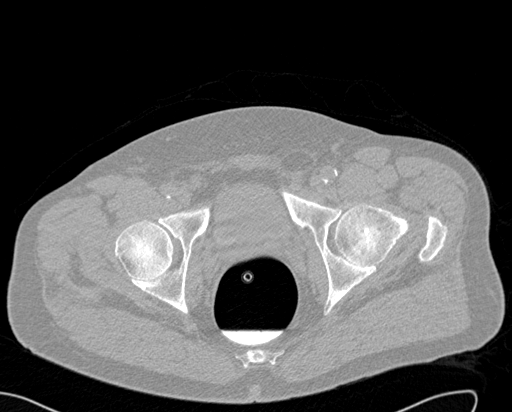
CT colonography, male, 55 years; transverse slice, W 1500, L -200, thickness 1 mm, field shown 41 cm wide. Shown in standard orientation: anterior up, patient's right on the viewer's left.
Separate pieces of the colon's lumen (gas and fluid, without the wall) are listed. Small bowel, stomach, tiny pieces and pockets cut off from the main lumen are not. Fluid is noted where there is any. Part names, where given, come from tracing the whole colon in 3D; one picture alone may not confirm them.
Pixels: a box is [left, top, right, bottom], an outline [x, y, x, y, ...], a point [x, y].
Patient supine: fluid settles along the posterior wall.
Height: about 15 cm below the top of the iliac crests. The open lumen of the colon shows in one place.
1. Rectum, near the midline: [214, 258, 297, 345]; 6.3 cm wide; 15% of it is fluid, tagged (910 HU), up to 14 mm deep, fluid at [222, 328, 283, 345].